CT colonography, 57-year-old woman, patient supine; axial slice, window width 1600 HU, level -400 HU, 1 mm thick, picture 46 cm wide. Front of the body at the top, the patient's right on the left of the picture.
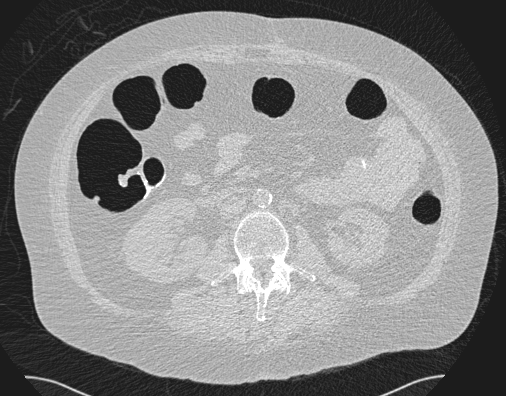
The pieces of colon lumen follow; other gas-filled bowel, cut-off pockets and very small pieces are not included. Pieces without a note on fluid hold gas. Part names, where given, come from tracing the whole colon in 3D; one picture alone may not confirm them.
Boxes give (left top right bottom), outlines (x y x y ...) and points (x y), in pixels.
Level: about 6 cm above the top of the iliac crests. Colon lumen: 7 pieces.
1. Right colic (hepatic) flexure running into the ascending colon, on the patient's right: (77 119 145 211); 5.0 cm wide; gas, with bright residue at its wall.
2. Transverse colon, on the patient's right: (113 76 159 129); 3.7 cm wide.
3. Right colic (hepatic) flexure, on the patient's right: (144 158 163 184); 1.7 cm wide; gas-filled; some tagged residue lies along the wall.
4. Transverse colon, on the patient's right: (163 64 205 108); 3.6 cm wide.
5. Transverse colon, near the midline: (252 77 293 116); 3.2 cm wide.
6. Transverse colon, on the patient's left: (346 79 385 118); 3.2 cm wide.
7. Descending colon, on the patient's left: (413 193 440 223); 2.4 cm wide.